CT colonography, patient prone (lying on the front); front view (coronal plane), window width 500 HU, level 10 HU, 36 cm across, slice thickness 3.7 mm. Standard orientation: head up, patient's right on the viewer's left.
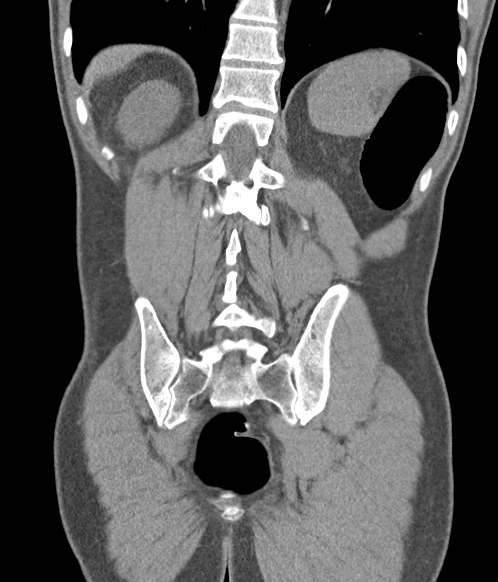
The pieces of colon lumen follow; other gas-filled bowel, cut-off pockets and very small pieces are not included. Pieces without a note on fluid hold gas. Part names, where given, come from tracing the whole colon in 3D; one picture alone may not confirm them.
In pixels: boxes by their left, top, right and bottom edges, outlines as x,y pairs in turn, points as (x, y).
The open lumen of the colon shows in 2 places.
Rectum, near the midline, at (l=197, t=416, r=266, b=490): 3.7 cm wide. Descending colon near the left colic (splenic) flexure, on the patient's left, at outline (418,79,435,81,444,91,441,133,403,200,384,206,375,200,364,179,365,147,400,92): 4.4 cm wide.